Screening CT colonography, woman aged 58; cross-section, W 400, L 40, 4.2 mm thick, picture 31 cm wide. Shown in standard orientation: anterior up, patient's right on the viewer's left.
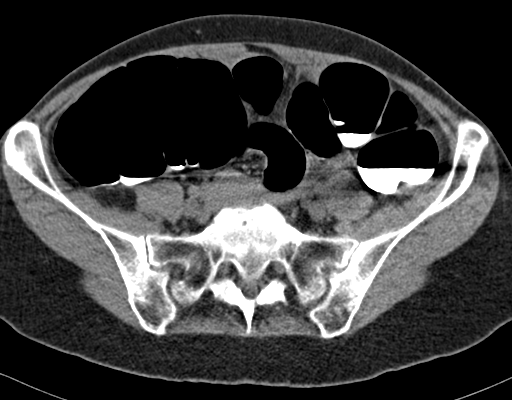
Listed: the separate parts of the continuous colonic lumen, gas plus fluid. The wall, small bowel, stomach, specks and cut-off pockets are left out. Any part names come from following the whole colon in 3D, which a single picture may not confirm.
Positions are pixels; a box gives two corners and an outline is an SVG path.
The fluid lies against the back wall of the bowel, so the patient is supine (face up).
Height: about 5 cm below the iliac crests. The open lumen of the colon shows in 5 places.
Colonic loop, on the patient's right, at x1=55 y1=57 x2=244 y2=184: 5.7 cm wide, under 5% fluid, tagged bright, near 710 HU, up to 5 mm deep, fluid at x1=171 y1=163 x2=184 y2=169 and x1=122 y1=175 x2=150 y2=183. Colonic loop, on the patient's left, at outline M305 85L316 89L326 111L332 134L338 141L337 148L329 154H320L305 145L289 125L287 114L289 104L298 97L300 93L298 88Z: 2.4 cm wide, gas only. Colonic loop, on the patient's left, at x1=321 y1=64 x2=385 y2=145: 3.3 cm wide, about 10% fluid, tagged bright, near 1990 HU, up to 9 mm deep, fluid at x1=341 y1=132 x2=368 y2=145. Colonic loop, on the patient's left, at x1=359 y1=132 x2=436 y2=192: 2.8 cm wide, fluid fills about 40%, tagged bright, near 1530 HU, up to 18 mm deep, fluid at x1=360 y1=163 x2=432 y2=192. Colonic loop, on the patient's left, at outline M395 94H400L406 99L413 110V116L406 123L394 128L378 131L383 124L386 111L392 97Z: 1.5 cm wide, no fluid.